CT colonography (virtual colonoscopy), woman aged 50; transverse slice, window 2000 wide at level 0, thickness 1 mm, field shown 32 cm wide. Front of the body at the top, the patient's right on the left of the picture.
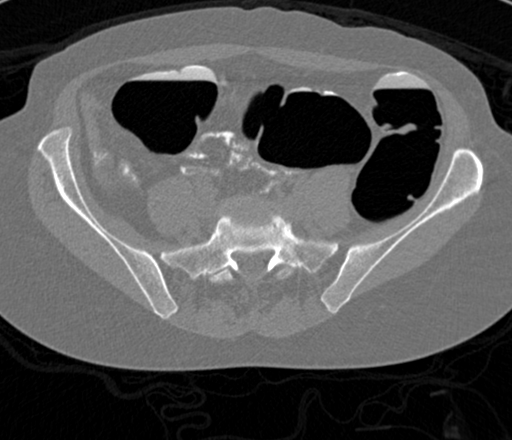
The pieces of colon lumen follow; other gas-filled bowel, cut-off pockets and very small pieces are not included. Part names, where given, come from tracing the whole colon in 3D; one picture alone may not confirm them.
In pixels: boxes by their left, top, right and bottom edges, outlines as x,y pairs in turn, points as (x, y).
The fluid lies against the front wall of the bowel, so the patient is prone (face down).
Height: about 4 cm below the top of the iliac crests. The open lumen of the colon shows in 3 places.
| Part | Side | Place | Width | Content |
| --- | --- | --- | --- | --- |
| transverse colon | on the patient's right | (l=112, t=65, r=217, b=153) | 4.4 cm | about 15% fluid, tagged bright, near 520 HU, up to 12 mm deep, fluid at (l=131, t=65, r=217, b=84) |
| transverse colon | on the patient's left | (l=243, t=85, r=370, b=167) | 4.5 cm | a little fluid, tagged (430 HU), up to 4 mm deep, fluid at (l=292, t=87, r=313, b=93) and (l=321, t=91, r=335, b=96) |
| sigmoid colon near the descending colon | on the patient's left | outline (398,71,418,75,431,87,441,122,433,126,440,132,434,139,438,150,422,194,415,197,408,193,406,199,412,202,408,208,372,220,361,215,352,201,359,174,383,138,418,129,409,121,396,128,389,122,380,125,373,116,378,106,373,88,376,82,384,74) | 3.7 cm | fluid fills about 10%, tagged (380 HU), up to 14 mm deep, fluid at (l=373, t=71, r=431, b=92) |
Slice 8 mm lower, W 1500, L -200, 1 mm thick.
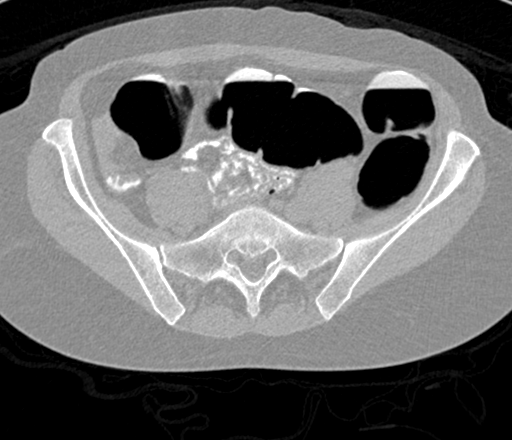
4 separate pieces of colon lumen.
| Part | Side | Place | Width | Content |
| --- | --- | --- | --- | --- |
| transverse colon | on the patient's right | (l=111, t=75, r=181, b=159) | 3.6 cm | fluid fills about 5%, contrast-tagged, about 510 HU, up to 6 mm deep, fluid at (l=133, t=75, r=165, b=84) |
| transverse colon | near the midline | outline (244,68,287,77,293,86,291,99,300,93,299,88,308,88,340,107,359,130,359,152,324,162,319,157,312,165,293,167,268,162,260,146,256,151,240,146,232,135,233,108,227,108,225,124,218,128,209,122,208,114,213,103,221,100,226,79) | 4.2 cm | about 5% fluid, tagged bright, near 540 HU, up to 10 mm deep, fluid at (l=225, t=68, r=290, b=84) |
| junction of the sigmoid and descending colon | on the patient's left | (l=358, t=136, r=428, b=207) | 3.4 cm | gas only |
| sigmoid colon | on the patient's left | (l=363, t=70, r=434, b=132) | 3.1 cm | fluid fills about 30%, tagged (370 HU), up to 14 mm deep, fluid at (l=366, t=70, r=429, b=91) |
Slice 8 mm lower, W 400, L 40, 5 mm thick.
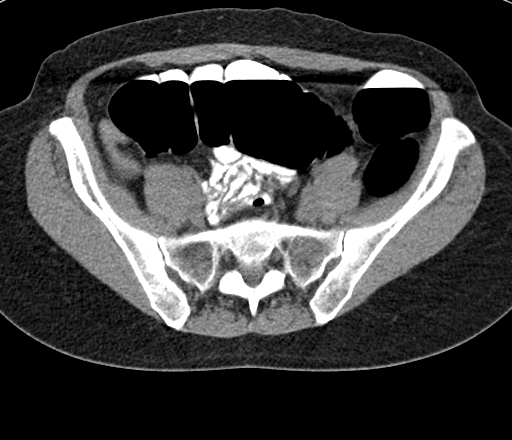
Colon lumen: 4 pieces.
| Part | Side | Place | Width | Content |
| --- | --- | --- | --- | --- |
| transverse colon | across the midline | (l=110, t=61, r=332, b=166) | 4.8 cm | about 15% fluid, tagged bright, near 590 HU, up to 15 mm deep, fluid at (l=141, t=61, r=290, b=84) |
| transverse colon | on the patient's left | (l=329, t=124, r=345, b=152) | 0.7 cm | gas only |
| sigmoid colon | on the patient's left | (l=359, t=69, r=427, b=140) | 3.9 cm | fluid fills about 25%, tagged bright, near 360 HU, up to 14 mm deep, fluid at (l=361, t=69, r=425, b=91) |
| junction of the sigmoid and descending colon | on the patient's left | (l=367, t=141, r=414, b=189) | 2.2 cm | gas-filled, no fluid |